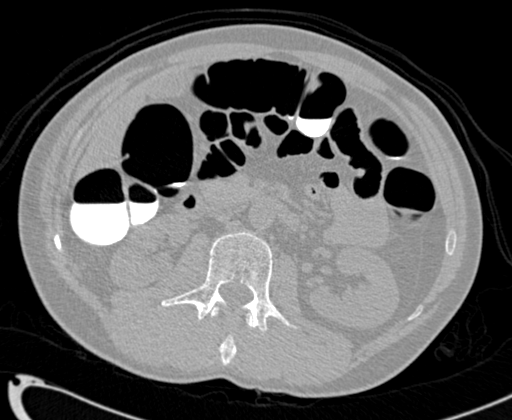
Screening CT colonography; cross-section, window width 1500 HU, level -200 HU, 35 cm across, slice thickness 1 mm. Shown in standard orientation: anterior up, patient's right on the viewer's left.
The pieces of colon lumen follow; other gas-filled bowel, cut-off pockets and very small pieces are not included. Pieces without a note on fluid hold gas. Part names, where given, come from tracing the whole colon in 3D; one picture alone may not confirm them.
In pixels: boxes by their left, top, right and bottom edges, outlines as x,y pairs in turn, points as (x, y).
Patient supine (lying on the back): fluid settles along the back wall.
Level: about 5 cm above the iliac crests. Colon lumen: 5 pieces.
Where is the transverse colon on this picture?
On the patient's right, (l=122, t=104, r=191, b=196), 4.5 cm wide, a little fluid, tagged bright, near 1080 HU, up to 4 mm deep, fluid at (l=173, t=181, r=184, b=186); on the patient's left, outline (258,59,286,63,296,66,299,72,305,71,294,116,300,115,307,95,322,85,320,74,334,75,341,81,344,99,333,109,323,134,306,135,294,119,288,118,288,113,281,114,273,105,266,111,230,105,223,108,195,94,194,83,199,76,210,83,208,70,212,65), 3.4 cm wide, fluid fills about 10%, tagged bright, near 1100 HU, up to 16 mm deep, fluid at (l=288, t=114, r=330, b=136); on the patient's left, (l=370, t=119, r=407, b=159), 1.9 cm wide.
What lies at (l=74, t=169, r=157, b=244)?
Right colic (hepatic) flexure running into the ascending colon, 3.8 cm wide, 65% of it is fluid, contrast-tagged, about 900 HU, up to 32 mm deep, fluid at (l=74, t=199, r=157, b=244).
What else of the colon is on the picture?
Descending colon, on the patient's left, (l=384, t=167, r=434, b=210), 2.6 cm wide.